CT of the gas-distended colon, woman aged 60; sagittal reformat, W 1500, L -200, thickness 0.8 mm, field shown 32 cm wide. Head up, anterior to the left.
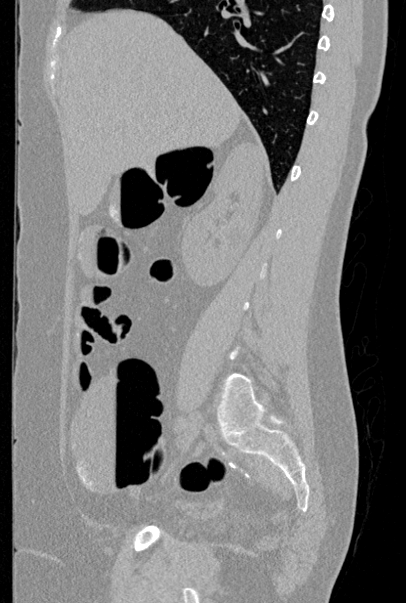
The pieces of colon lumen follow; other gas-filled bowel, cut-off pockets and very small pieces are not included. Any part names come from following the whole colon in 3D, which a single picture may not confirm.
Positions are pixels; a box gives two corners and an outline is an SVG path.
Patient prone (lying on the front): fluid settles along the anterior wall.
The plane lies 5 cm right of the midline. Colon lumen: 5 pieces.
Transverse colon at x1=77 y1=228 x2=117 y2=274: 2.7 cm wide, fluid fills about 60%, not tagged, about 40 HU, up to 19 mm deep, fluid at x1=77 y1=228 x2=100 y2=274. Ascending colon near the cecum at x1=86 y1=359 x2=162 y2=487: 4.9 cm wide, about 35% fluid, not tagged, about 40 HU, up to 26 mm deep, fluid at x1=86 y1=363 x2=118 y2=486. Transverse colon at x1=108 y1=168 x2=163 y2=227: 3.8 cm wide, fluid fills about 15%, up to 12 mm deep, fluid at x1=108 y1=181 x2=122 y2=223. Transverse colon running into the hepatic flexure at x1=156 y1=147 x2=212 y2=206: 3.2 cm wide, gas only. Sigmoid colon at outline M212 459L219 462L223 466L224 471L221 478L214 480L210 479L205 488L201 490H190L181 485L180 478L174 479L176 476L180 477L182 470L192 463H198L206 470L208 468L209 461Z: 2.1 cm wide, almost all gas.